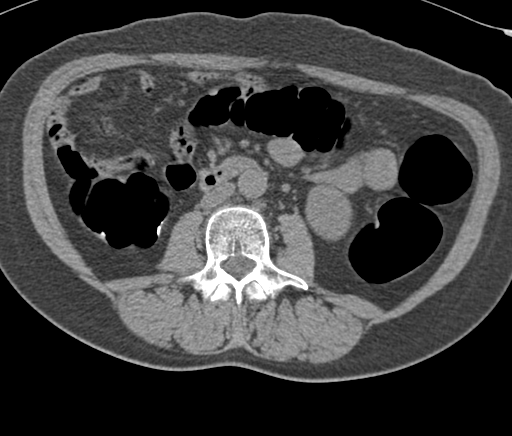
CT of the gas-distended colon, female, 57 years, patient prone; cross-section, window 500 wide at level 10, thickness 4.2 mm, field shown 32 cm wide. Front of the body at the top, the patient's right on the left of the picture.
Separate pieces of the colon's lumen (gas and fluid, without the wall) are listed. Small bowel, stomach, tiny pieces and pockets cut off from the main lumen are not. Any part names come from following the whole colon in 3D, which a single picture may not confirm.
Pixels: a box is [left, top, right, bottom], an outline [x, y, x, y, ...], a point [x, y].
Level: about 5 cm above the iliac crests. Colon lumen: 6 pieces.
| Part | Side | Place | Width | Content |
| --- | --- | --- | --- | --- |
| upper cecum or lowest ascending colon | on the patient's right | [72, 181, 87, 208] | 0.8 cm | gas-filled, no fluid |
| ascending colon near the cecum | on the patient's right | [85, 174, 165, 246] | 3.1 cm | gas-filled; some tagged residue lies along the wall |
| transverse colon | near the midline | [233, 102, 242, 122] | 0.6 cm | gas only |
| transverse colon | on the patient's left | [246, 88, 343, 149] | 2.6 cm | gas-filled, no fluid |
| descending colon | on the patient's left | [351, 199, 440, 281] | 3.6 cm | gas-filled, no fluid |
| transverse colon | on the patient's left | [402, 136, 463, 203] | 3.2 cm | filled with gas |
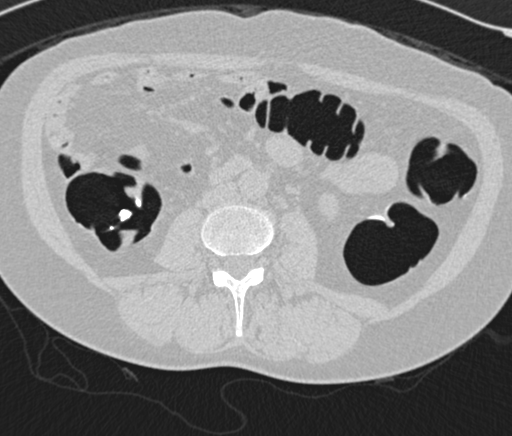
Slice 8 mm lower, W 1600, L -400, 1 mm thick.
The open lumen of the colon shows in 6 places.
| Part | Side | Place | Width | Content |
| --- | --- | --- | --- | --- |
| ascending colon near the cecum | on the patient's right | outline [91, 173, 108, 177, 119, 173, 133, 178, 134, 184, 124, 185, 123, 191, 139, 209, 142, 208, 145, 187, 154, 189, 160, 205, 145, 235, 135, 241, 137, 228, 119, 229, 119, 244, 110, 249, 101, 241, 93, 224, 87, 227, 76, 220, 67, 204, 67, 189, 75, 178] | 3.2 cm | gas-filled; some tagged residue lies along the wall |
| cecum | on the patient's right | [120, 156, 138, 168] | 0.6 cm | filled with gas |
| transverse colon | near the midline | [256, 101, 266, 126] | 0.6 cm | filled with gas |
| transverse colon | on the patient's left | outline [313, 90, 319, 92, 317, 100, 320, 103, 327, 95, 340, 100, 334, 112, 337, 116, 344, 105, 353, 109, 355, 115, 350, 131, 353, 135, 359, 122, 363, 131, 352, 156, 347, 156, 350, 143, 338, 158, 332, 159, 326, 155, 327, 144, 318, 154, 311, 148, 313, 141, 310, 138, 302, 144, 289, 133, 286, 124, 279, 131, 270, 129, 271, 101, 274, 98, 283, 96, 290, 101, 296, 95] | 2.6 cm | filled with gas |
| descending colon | on the patient's left | outline [400, 203, 432, 221, 437, 229, 436, 238, 428, 252, 405, 272, 381, 283, 361, 282, 346, 263, 345, 245, 354, 228, 364, 221, 380, 221, 388, 228, 394, 227, 395, 222, 388, 213, 394, 204] | 3.7 cm | gas, with bright residue at its wall |
| transverse colon | on the patient's left | [407, 138, 475, 203] | 2.4 cm | filled with gas |
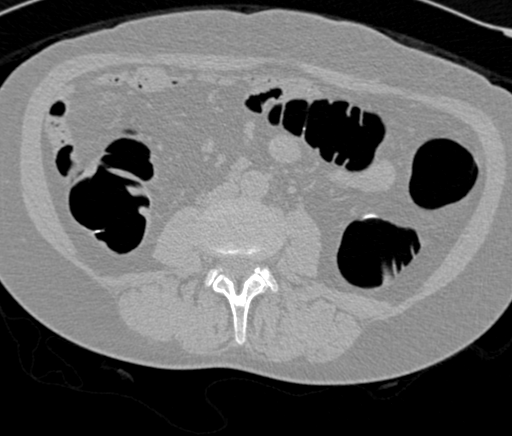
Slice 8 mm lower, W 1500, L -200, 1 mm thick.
Colon lumen: 6 pieces.
| Part | Side | Place | Width | Content |
| --- | --- | --- | --- | --- |
| ascending colon near the cecum | on the patient's right | outline [99, 166, 133, 181, 134, 184, 124, 185, 127, 192, 148, 201, 147, 205, 137, 207, 137, 212, 144, 218, 141, 238, 136, 246, 125, 252, 112, 249, 98, 238, 96, 234, 105, 229, 92, 229, 80, 223, 70, 208, 72, 188, 91, 179] | 3.3 cm | gas only |
| cecum | on the patient's right | outline [120, 139, 133, 140, 141, 143, 148, 149, 147, 160, 151, 164, 152, 169, 152, 174, 149, 178, 143, 179, 131, 171, 119, 167, 108, 167, 102, 160, 104, 156, 111, 153, 106, 149] | 1.9 cm | gas-filled, no fluid |
| transverse colon | near the midline | [269, 106, 280, 123] | 0.6 cm | filled with gas |
| transverse colon | on the patient's left | outline [294, 100, 305, 101, 307, 108, 321, 100, 329, 105, 346, 102, 345, 115, 350, 117, 352, 109, 358, 108, 361, 127, 365, 112, 376, 115, 384, 132, 370, 162, 361, 169, 348, 169, 348, 157, 341, 164, 335, 161, 338, 151, 326, 160, 320, 148, 306, 140, 305, 120, 299, 135, 287, 129, 283, 124, 284, 112, 286, 104] | 2.7 cm | gas only |
| descending colon | on the patient's left | [338, 219, 419, 286] | 3.0 cm | gas only |
| transverse colon | on the patient's left | [410, 139, 477, 208] | 3.8 cm | gas only |